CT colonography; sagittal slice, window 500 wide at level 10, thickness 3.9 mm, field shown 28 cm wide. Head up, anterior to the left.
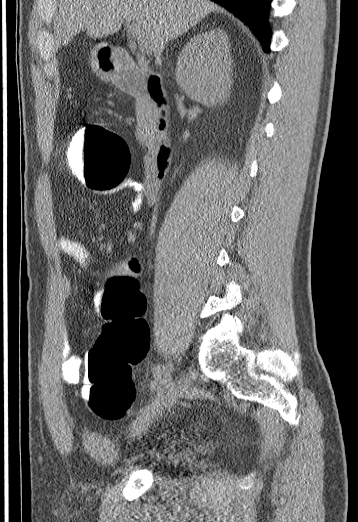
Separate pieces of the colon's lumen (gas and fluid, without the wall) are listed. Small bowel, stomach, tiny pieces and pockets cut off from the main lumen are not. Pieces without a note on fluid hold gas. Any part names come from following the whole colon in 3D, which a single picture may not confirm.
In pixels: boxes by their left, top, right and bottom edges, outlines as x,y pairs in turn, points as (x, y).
The fluid lies against the front wall of the bowel, so the patient is prone (face down).
The plane lies 4 cm right of the midline. Colon lumen: 2 pieces.
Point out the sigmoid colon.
Outline (115,278,134,281,144,297,143,312,132,317,146,322,148,346,140,360,126,362,133,399,122,416,107,418,94,410,83,388,96,385,94,380,84,381,89,371,85,354,104,333,104,325,114,321,103,316,103,304,96,305,95,301,103,301,110,280), 3.4 cm wide, a little fluid, tagged (640 HU), up to 7 mm deep, fluid at (l=84, t=373, r=90, b=383) and (l=83, t=386, r=91, b=398).
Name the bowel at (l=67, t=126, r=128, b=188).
Transverse colon, 4.5 cm wide, 25% of it is fluid, contrast-tagged, about 500 HU, up to 16 mm deep, fluid at (l=67, t=128, r=87, b=183).